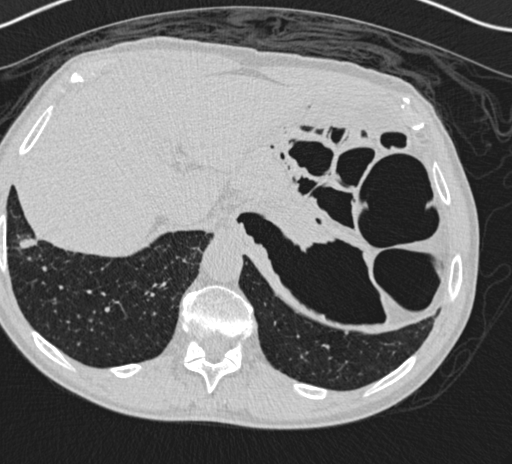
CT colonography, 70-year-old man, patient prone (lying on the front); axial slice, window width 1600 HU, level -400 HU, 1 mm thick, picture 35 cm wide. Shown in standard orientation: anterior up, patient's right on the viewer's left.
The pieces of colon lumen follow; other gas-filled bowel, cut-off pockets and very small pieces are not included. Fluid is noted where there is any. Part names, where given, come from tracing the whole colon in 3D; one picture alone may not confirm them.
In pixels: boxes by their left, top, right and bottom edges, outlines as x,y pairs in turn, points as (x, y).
Height: about 16 cm above the iliac crests. 2 separate pieces of colon lumen.
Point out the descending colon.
On the patient's left, (l=374, t=249, r=439, b=310), 3.5 cm wide.
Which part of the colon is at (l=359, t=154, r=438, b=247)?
Transverse colon near the splenic flexure, 4.4 cm wide.